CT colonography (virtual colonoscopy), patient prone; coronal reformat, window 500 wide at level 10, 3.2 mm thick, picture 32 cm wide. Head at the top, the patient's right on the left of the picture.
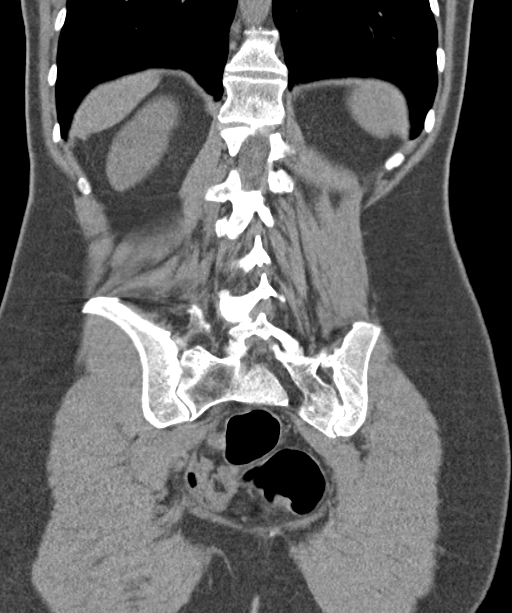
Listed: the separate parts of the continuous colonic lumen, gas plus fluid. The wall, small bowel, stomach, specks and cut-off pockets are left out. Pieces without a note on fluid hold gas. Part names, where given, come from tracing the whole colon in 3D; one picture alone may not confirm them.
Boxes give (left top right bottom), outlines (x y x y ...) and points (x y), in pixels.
The open lumen of the colon shows in 2 places.
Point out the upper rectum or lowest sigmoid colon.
Near the midline, (257 451 322 511), 2.8 cm wide.
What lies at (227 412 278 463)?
Sigmoid colon, 2.6 cm wide.